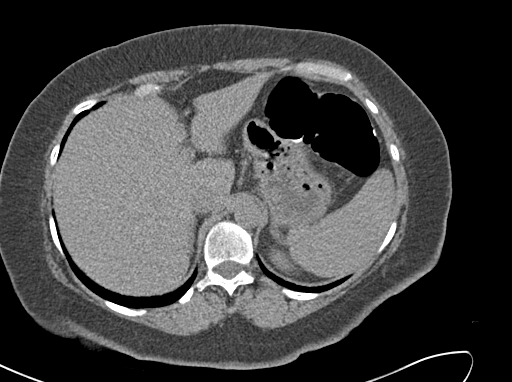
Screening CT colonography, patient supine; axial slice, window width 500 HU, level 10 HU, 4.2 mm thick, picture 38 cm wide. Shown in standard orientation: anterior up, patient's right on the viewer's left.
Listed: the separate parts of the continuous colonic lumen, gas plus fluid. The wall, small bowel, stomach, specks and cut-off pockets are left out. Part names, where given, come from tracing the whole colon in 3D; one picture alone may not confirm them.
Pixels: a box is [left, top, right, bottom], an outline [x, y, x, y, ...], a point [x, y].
Height: about 15 cm above the top of the iliac crests. One piece of colon lumen.
1. Splenic flexure, on the patient's left: outline [287, 79, 305, 86, 292, 97, 295, 101, 310, 91, 316, 103, 331, 94, 343, 96, 361, 108, 377, 145, 377, 162, 370, 172, 359, 174, 315, 150, 312, 144, 320, 136, 319, 131, 308, 142, 304, 132, 299, 137, 278, 134, 270, 124, 277, 113, 268, 114, 266, 107]; 3.8 cm wide; gas-filled; some tagged residue lies along the wall.